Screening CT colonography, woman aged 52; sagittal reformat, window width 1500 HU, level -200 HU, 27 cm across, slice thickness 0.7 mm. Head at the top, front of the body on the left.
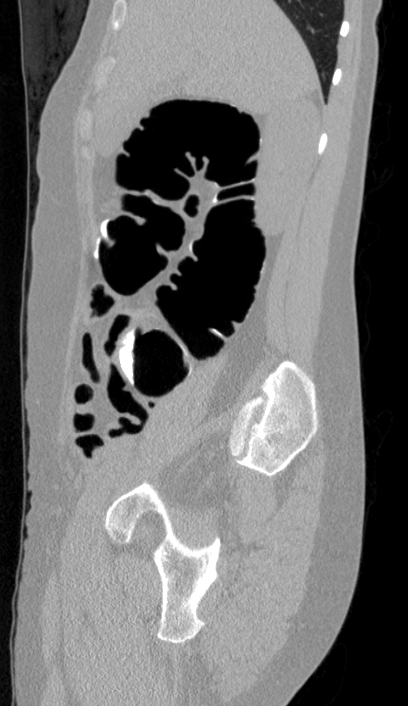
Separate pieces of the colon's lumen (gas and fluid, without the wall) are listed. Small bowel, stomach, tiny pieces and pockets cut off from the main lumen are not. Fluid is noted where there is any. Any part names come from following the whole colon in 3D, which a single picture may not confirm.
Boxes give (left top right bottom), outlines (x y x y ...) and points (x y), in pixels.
The fluid lies against the front wall of the bowel, so the patient is prone (lying on the front).
The plane lies 6 cm right of the midline. 5 separate pieces of colon lumen.
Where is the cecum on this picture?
(119 330 186 395), 3.8 cm wide, about 20% fluid, tagged (1200 HU), up to 12 mm deep, fluid at (119 330 136 383).
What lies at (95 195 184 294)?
Transverse colon, 3.2 cm wide, a little fluid, tagged (470 HU), up to 4 mm deep, fluid at (95 238 100 256).
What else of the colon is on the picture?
Transverse colon running into the hepatic flexure, (117 100 258 199), 3.7 cm wide.
Ascending colon near the cecum, outline (237 200 252 201 250 221 263 239 264 256 252 287 253 299 242 320 230 321 233 331 227 336 208 327 222 344 214 354 197 357 164 316 157 290 162 285 178 289 171 276 182 275 178 268 186 257 198 260 190 246 203 237 208 213 213 207), 4.5 cm wide, gas-filled; some tagged residue lies along the wall.
Ascending colon near the hepatic flexure, (218 184 253 199), 0.7 cm wide.